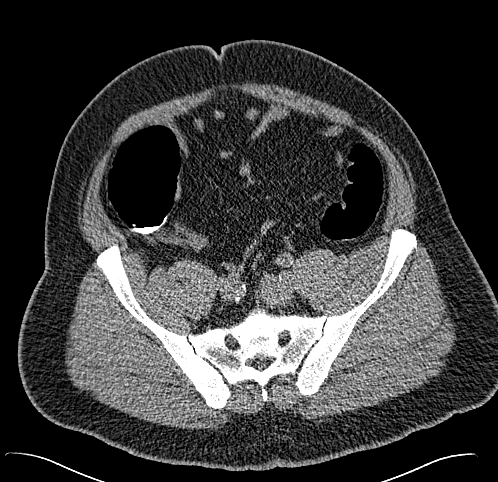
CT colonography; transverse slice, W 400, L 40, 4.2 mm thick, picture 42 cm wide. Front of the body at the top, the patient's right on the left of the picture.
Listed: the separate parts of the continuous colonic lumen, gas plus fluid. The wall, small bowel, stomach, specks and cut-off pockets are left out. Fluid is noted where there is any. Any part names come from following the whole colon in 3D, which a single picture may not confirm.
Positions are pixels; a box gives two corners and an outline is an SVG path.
The fluid lies against the posterior wall of the bowel, so the patient is supine (lying on the back).
Height: about 6 cm below the top of the iliac crests. Colon lumen: 2 pieces.
1. Cecum, on the patient's right: x1=109 y1=127 x2=179 y2=231; 5.3 cm wide; under 5% fluid, tagged (2080 HU), up to 7 mm deep, fluid at x1=133 y1=224 x2=158 y2=231.
2. Sigmoid colon, on the patient's left: outline M361 148L369 151L379 166L381 190L378 205L372 220L361 232L355 236L334 238L324 231L326 215L334 205H338L343 211L347 210L343 195L349 185L353 186L355 183L349 178V171L357 162L352 154Z; 2.7 cm wide.